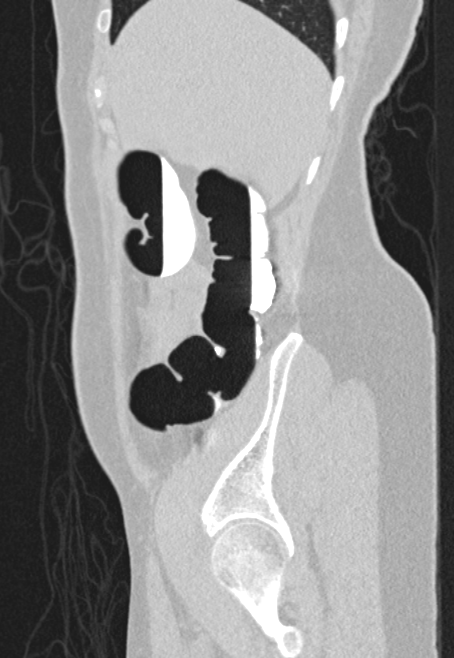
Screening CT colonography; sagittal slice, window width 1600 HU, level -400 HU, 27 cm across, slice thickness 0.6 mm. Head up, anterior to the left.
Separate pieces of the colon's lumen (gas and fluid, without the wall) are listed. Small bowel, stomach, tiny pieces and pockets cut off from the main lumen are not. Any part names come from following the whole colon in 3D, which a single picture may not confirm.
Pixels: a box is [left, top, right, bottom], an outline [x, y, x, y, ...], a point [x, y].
Patient supine (lying on the back): fluid settles along the back wall.
The plane lies 10 cm right of the midline. 2 separate pieces of colon lumen.
1. Loop of colon: [119, 152, 195, 276]; 3.3 cm wide; 40% of it is fluid, contrast-tagged, about 930 HU, up to 22 mm deep, fluid at [158, 157, 195, 276].
2. Loop of colon: outline [210, 169, 262, 199, 267, 231, 262, 257, 271, 265, 275, 290, 266, 309, 247, 311, 258, 318, 261, 343, 238, 394, 224, 399, 220, 389, 208, 389, 206, 394, 219, 401, 208, 417, 151, 428, 130, 407, 137, 375, 163, 364, 181, 382, 169, 356, 193, 336, 206, 340, 218, 358, 227, 351, 204, 331, 202, 316, 216, 282, 215, 261, 234, 257, 215, 253, 213, 218, 198, 208, 199, 177]; 3.3 cm wide; about 15% fluid, tagged (1800 HU), up to 18 mm deep, fluid at [245, 188, 275, 310], [252, 317, 261, 359] and [212, 399, 219, 410].